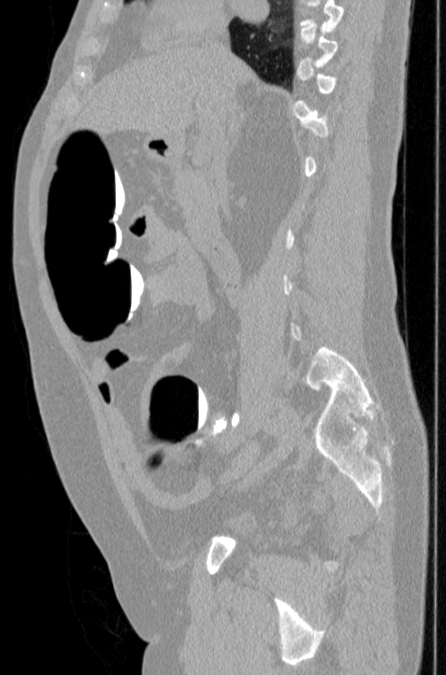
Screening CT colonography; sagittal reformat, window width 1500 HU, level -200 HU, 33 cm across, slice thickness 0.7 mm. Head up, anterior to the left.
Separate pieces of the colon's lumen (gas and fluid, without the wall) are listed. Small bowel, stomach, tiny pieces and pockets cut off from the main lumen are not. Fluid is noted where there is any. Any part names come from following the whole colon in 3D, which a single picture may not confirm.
In pixels: boxes by their left, top, right and bottom edges, outlines as x,y pairs in turn, points as (x, y).
The fluid lies against the back wall of the bowel, so the patient is supine (lying on the back).
The plane lies 4 cm right of the midline. Colon lumen: 2 pieces.
1. Transverse colon: (l=45, t=131, r=143, b=340); 5.5 cm wide; fluid fills about 10%, tagged bright, near 1170 HU, fluid at outline (114,170,118,172,123,192,123,204,121,211,115,221,119,227,121,239,119,246,116,250,116,255,110,260,108,260,106,258,108,250,115,243,115,227,112,222,108,221,113,215,113,210,115,206) and (l=129, t=266, r=143, b=309).
2. Cecum near the ascending colon: (l=150, t=376, r=206, b=441); 4.1 cm wide; fluid fills about 10%, contrast-tagged, about 1000 HU, up to 9 mm deep, fluid at (l=195, t=386, r=206, b=432).